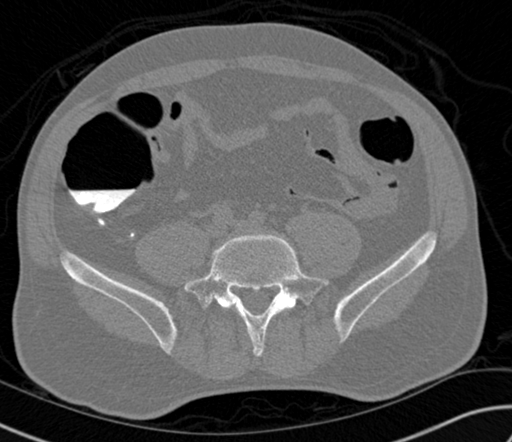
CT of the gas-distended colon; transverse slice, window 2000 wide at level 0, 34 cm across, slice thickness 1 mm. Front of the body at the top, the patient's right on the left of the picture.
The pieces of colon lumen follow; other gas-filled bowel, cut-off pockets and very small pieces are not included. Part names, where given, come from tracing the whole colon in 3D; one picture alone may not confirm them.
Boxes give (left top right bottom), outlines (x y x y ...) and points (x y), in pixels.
Patient supine (lying on the back): fluid settles along the back wall.
Level: about 2 cm below the top of the iliac crests. Colon lumen: 3 pieces.
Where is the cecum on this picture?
On the patient's right, (62 112 152 212), 5.3 cm wide, about 15% fluid, contrast-tagged, about 1070 HU, up to 17 mm deep, fluid at (70 188 134 212); cecum near the ascending colon, on the patient's right, (118 93 161 127), 2.0 cm wide, gas only.
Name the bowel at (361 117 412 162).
Junction of the sigmoid and descending colon, 2.6 cm wide, gas only.
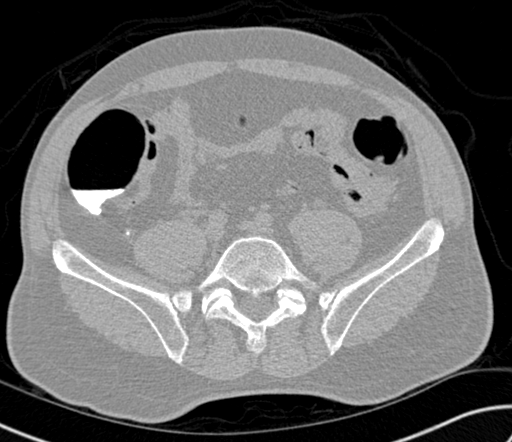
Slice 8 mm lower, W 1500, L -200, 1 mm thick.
The open lumen of the colon shows in 2 places.
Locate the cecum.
On the patient's right, (68 110 144 214), 4.3 cm wide, 15% of it is fluid, tagged bright, near 1170 HU, up to 19 mm deep, fluid at (73 187 123 214).
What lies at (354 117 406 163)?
Junction of the sigmoid and descending colon, 2.3 cm wide, no fluid.
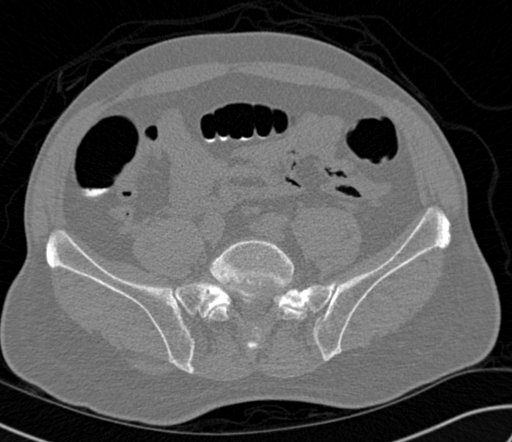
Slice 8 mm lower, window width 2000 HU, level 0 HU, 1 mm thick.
3 separate pieces of colon lumen.
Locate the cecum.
On the patient's right, (75 116 137 196), 3.2 cm wide, about 5% fluid, tagged (780 HU), up to 7 mm deep, fluid at (83 187 107 196).
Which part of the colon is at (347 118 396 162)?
Junction of the sigmoid and descending colon, 2.6 cm wide, gas only.
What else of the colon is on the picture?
Sigmoid colon, near the midline, (201 104 286 142), 2.2 cm wide, fluid fills about 5%, tagged (540 HU), up to 6 mm deep, fluid at (206 134 229 142).